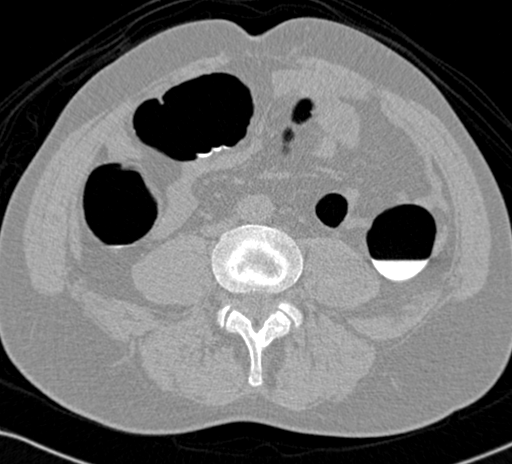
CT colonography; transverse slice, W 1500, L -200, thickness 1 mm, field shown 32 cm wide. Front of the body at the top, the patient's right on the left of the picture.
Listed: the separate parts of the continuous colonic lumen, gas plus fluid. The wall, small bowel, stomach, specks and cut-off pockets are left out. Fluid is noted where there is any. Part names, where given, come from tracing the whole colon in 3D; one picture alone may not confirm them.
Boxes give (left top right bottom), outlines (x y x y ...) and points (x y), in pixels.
Position: supine, as the fluid layers on the back side.
Height: at the iliac crests. Colon lumen: 3 pieces.
Colon, on the patient's right, at (84 164 156 249): 4.2 cm wide, under 5% fluid, up to 4 mm deep, fluid at (109 244 125 249). Colon, on the patient's right, at (134 73 252 160): 4.4 cm wide, gas, with bright residue at its wall. Colon, on the patient's left, at (367 205 435 280): 4.0 cm wide, fluid fills about 20%, tagged (760 HU), up to 14 mm deep, fluid at (372 258 426 280).